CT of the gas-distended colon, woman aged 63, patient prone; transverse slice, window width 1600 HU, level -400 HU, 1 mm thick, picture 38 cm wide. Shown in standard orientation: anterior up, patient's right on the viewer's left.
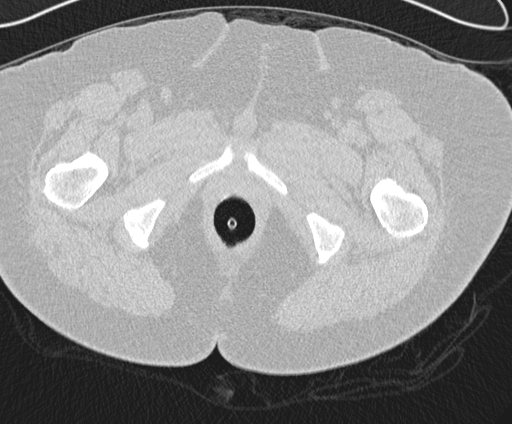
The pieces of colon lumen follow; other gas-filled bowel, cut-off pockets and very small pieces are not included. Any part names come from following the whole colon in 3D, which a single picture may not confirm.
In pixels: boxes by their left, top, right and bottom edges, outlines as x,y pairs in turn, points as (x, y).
Height: about 18 cm below the iliac crests. Colon lumen: one piece.
1. Rectum: (l=214, t=198, r=254, b=244); 3.0 cm wide; gas only.